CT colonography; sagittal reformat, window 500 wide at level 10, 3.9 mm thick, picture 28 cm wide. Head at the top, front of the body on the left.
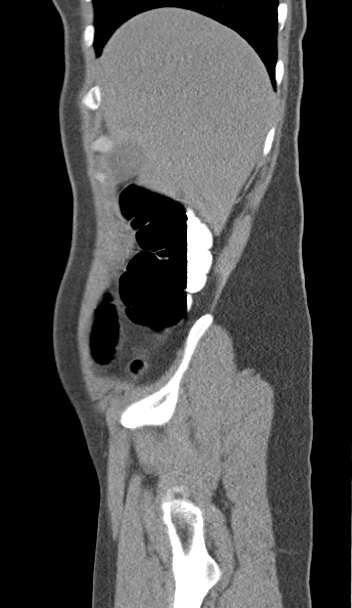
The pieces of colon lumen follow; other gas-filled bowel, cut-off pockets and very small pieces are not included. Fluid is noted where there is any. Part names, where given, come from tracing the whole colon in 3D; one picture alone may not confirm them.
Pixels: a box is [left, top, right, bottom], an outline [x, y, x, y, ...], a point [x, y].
Position: supine, as the fluid layers on the back side.
The plane lies 11 cm right of the midline. Colon lumen: 2 pieces.
Transverse colon at [94, 305, 115, 354]: 1.5 cm wide. Ascending colon at [120, 188, 211, 326]: 4.6 cm wide, 20% of it is fluid, contrast-tagged, about 880 HU, up to 23 mm deep, fluid at [183, 211, 211, 306].